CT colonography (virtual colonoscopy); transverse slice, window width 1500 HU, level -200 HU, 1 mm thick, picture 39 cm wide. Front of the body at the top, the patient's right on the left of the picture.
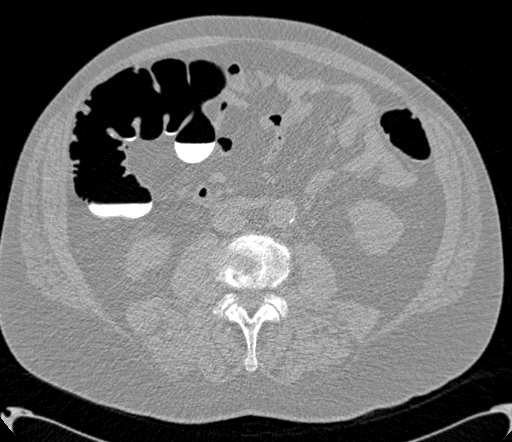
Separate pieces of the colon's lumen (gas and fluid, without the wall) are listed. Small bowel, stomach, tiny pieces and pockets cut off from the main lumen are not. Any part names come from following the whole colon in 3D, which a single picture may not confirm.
Pixels: a box is [left, top, right, bottom], an outline [x, y, x, y, ...], a point [x, y].
Position: supine (lying on the back), as the fluid layers on the back side.
Height: about 3 cm above the iliac crests. Colon lumen: 2 pieces.
1. Stretch from the ascending colon to the cecum, on the patient's right: outline [167, 59, 184, 64, 189, 85, 192, 62, 220, 70, 223, 86, 199, 105, 213, 129, 213, 146, 200, 161, 178, 155, 176, 138, 193, 110, 173, 131, 167, 130, 170, 114, 164, 113, 160, 133, 149, 139, 141, 137, 139, 115, 130, 123, 132, 136, 108, 126, 105, 132, 121, 142, 115, 148, 124, 154, 121, 176, 132, 175, 147, 190, 150, 207, 137, 217, 98, 215, 75, 189, 79, 169, 74, 165, 80, 159, 71, 158, 70, 145, 79, 140, 73, 132, 76, 115, 87, 116, 92, 110, 85, 101, 92, 91, 129, 68, 135, 74, 145, 69, 160, 94, 152, 66]; 3.6 cm wide; about 10% fluid, tagged bright, near 800 HU, up to 14 mm deep, fluid at [175, 141, 214, 162] and [89, 200, 150, 217].
2. Descending colon, on the patient's left: outline [405, 109, 409, 111, 411, 119, 419, 121, 423, 130, 429, 148, 429, 153, 425, 158, 413, 157, 395, 145, 391, 141, 390, 133, 386, 132, 381, 124, 382, 116, 385, 113]; 2.4 cm wide; gas only.